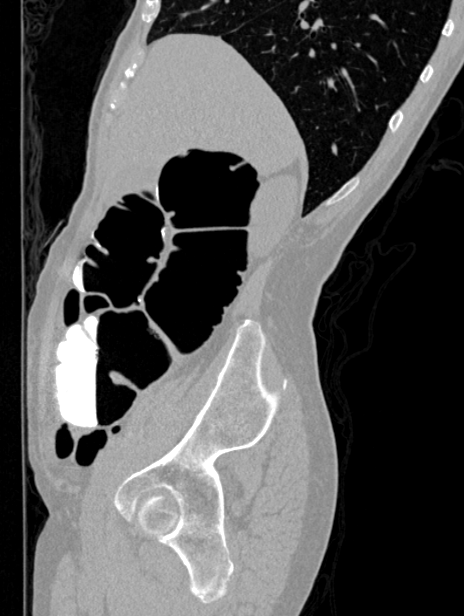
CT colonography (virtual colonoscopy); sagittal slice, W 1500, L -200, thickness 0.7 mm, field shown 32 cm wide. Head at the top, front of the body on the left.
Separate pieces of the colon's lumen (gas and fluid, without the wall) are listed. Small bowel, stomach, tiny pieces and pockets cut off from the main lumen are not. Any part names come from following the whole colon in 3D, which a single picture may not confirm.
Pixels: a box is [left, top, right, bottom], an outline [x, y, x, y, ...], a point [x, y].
Patient prone (face down): fluid settles along the anterior wall.
The plane lies 7 cm right of the midline. 4 separate pieces of colon lumen.
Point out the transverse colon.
Outline [129, 194, 148, 201, 161, 212, 162, 247, 158, 258, 149, 255, 145, 259, 154, 262, 155, 267, 136, 296, 137, 302, 116, 307, 104, 292, 80, 291, 73, 274, 81, 261, 99, 267, 86, 253, 89, 245, 103, 255, 109, 254, 106, 247, 94, 243, 92, 235, 111, 207, 130, 210, 122, 204, 123, 197], 3.5 cm wide, fluid fills about 5%, contrast-tagged, about 810 HU, up to 9 mm deep, fluid at [73, 261, 85, 291].
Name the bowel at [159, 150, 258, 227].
Hepatic flexure running into the ascending colon, 4.7 cm wide, gas-filled, no fluid.
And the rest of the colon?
Cecum near the ascending colon, [56, 310, 169, 425], 3.9 cm wide, about 40% fluid, tagged (870 HU), up to 31 mm deep, fluid at [56, 316, 100, 425].
Ascending colon, [144, 230, 246, 352], 4.9 cm wide, gas only.